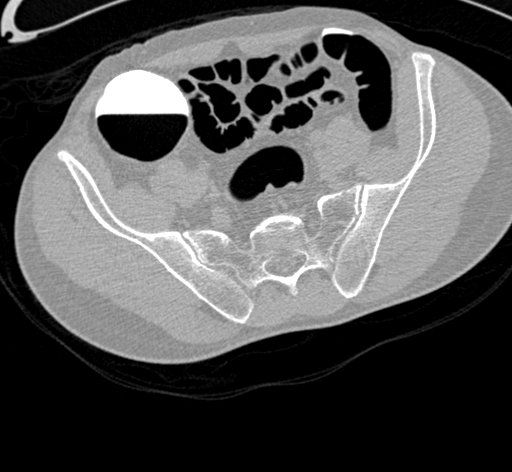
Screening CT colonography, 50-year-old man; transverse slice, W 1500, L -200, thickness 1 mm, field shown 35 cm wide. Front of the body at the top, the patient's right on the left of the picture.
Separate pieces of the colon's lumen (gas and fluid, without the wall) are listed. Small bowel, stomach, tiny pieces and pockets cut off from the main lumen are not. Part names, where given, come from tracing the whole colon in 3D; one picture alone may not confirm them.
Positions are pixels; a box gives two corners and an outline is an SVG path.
Position: prone (face down), as the fluid layers on the front side.
Level: about 7 cm below the top of the iliac crests. Colon lumen: 4 pieces.
Cecum, on the patient's right, at x1=97 y1=73 x2=187 y2=160: 5.8 cm wide, 50% of it is fluid, contrast-tagged, about 1040 HU, up to 31 mm deep, fluid at x1=97 y1=73 x2=187 y2=117. Sigmoid colon near the rectum, near the midline, at outline M279 146L289 148L298 155L302 165L301 179L289 180L281 186L268 182L262 191L249 198L234 195L230 186L238 168L259 151Z: 2.6 cm wide, filled with gas. Sigmoid colon, near the midline, at x1=301 y1=43 x2=316 y2=61: 0.9 cm wide, filled with gas. Sigmoid colon, on the patient's left, at outline M326 29L346 30L352 32L353 36H361L384 56L389 68L390 112L381 127L371 129L360 112L359 92L370 85L358 84L356 78L363 71H353L345 65L346 47L338 58L326 51L323 42Z: 2.1 cm wide, fluid fills about 5%, tagged (850 HU), up to 5 mm deep, fluid at x1=323 y1=29 x2=352 y2=36.